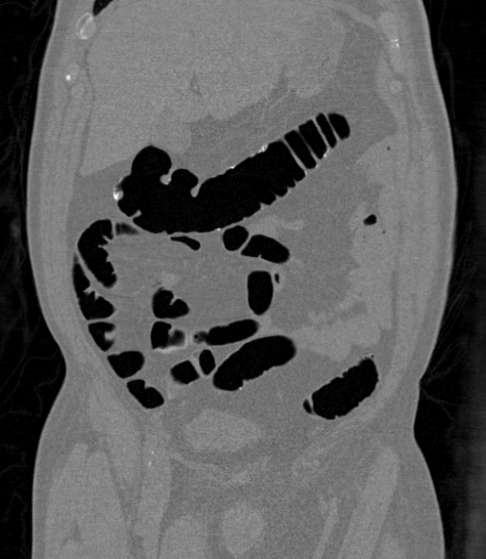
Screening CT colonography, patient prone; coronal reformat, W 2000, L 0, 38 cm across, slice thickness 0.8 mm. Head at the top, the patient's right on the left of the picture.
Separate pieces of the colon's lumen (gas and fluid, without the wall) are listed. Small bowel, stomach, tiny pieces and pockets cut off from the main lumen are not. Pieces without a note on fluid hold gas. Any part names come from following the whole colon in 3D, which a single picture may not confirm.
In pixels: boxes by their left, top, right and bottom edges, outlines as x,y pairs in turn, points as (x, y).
The open lumen of the colon shows in 6 places.
1. Transverse colon, across the midline: outline (277,141,286,146,304,175,298,180,294,178,294,185,287,185,283,195,275,192,269,204,260,202,257,210,237,221,204,231,154,232,134,221,142,214,139,209,127,215,118,205,124,196,120,185,131,174,136,156,145,147,160,149,169,158,167,172,159,176,162,184,168,185,179,169,196,177,197,182,189,190,195,198,205,181,264,153,270,143); 3.8 cm wide; gas, with bright residue at its wall.
2. Sigmoid colon, near the midline: outline (274,336,283,337,291,342,293,347,291,357,283,363,273,364,257,376,242,379,241,385,234,389,216,386,214,376,232,354,246,343); 2.5 cm wide.
3. Transverse colon, on the patient's left: outline (309,121,312,122,325,145,325,151,319,158,313,151,312,147,305,140,303,141,315,163,312,167,307,167,304,164,285,138,285,135,292,131,300,135,299,127); 1.3 cm wide.
4. Sigmoid colon, on the patient's left: outline (366,359,372,361,377,380,370,393,345,414,326,418,316,413,313,393,332,380,343,378,344,373,359,366,361,361); 2.6 cm wide.
5. Transverse colon, on the patient's left: outline (321,114,323,115,329,125,335,139,334,144,332,146,329,143,317,121,317,117); 0.7 cm wide.
6. Transverse colon, on the patient's left: outline (333,114,338,115,345,120,348,127,348,134,346,136,341,137,331,123,329,115); 1.1 cm wide.